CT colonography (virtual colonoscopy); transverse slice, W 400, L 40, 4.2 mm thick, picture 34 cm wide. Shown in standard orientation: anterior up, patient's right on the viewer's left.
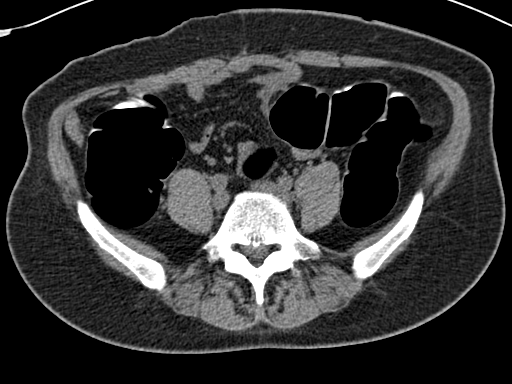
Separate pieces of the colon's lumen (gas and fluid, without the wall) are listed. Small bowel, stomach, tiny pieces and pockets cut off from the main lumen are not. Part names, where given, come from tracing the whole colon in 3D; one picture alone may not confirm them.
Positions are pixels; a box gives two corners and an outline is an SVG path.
The fluid lies against the front wall of the bowel, so the patient is prone (lying on the front).
The slice lies about 1 cm below the top of the iliac crests. The open lumen of the colon shows in 4 places.
1. Ascending colon, on the patient's right: x1=87 y1=103 x2=183 y2=224; 4.6 cm wide; under 5% fluid, tagged (350 HU), up to 5 mm deep, fluid at x1=115 y1=103 x2=149 y2=110.
2. Sigmoid colon, on the patient's left: x1=271 y1=87 x2=327 y2=147; 3.1 cm wide; filled with gas.
3. Sigmoid colon, on the patient's left: x1=328 y1=85 x2=385 y2=144; 2.6 cm wide; filled with gas.
4. Sigmoid-descending junction, on the patient's left: outline M394 98L406 99L413 114L409 139L394 166L395 197L380 216L366 223L351 224L344 218L342 206L346 177L357 171L350 166L353 153L360 144L373 140L369 132L377 124L391 119L390 101Z; 3.3 cm wide; gas-filled; some tagged residue lies along the wall.
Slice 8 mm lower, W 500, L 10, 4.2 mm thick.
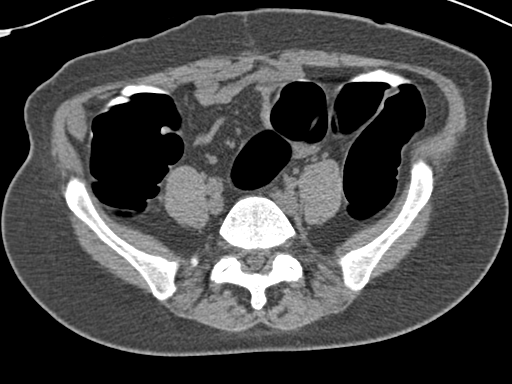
Colon lumen: 6 pieces.
1. Ascending colon, on the patient's right: x1=91 y1=87 x2=182 y2=209; 4.8 cm wide; fluid fills about 5%, tagged bright, near 510 HU, up to 6 mm deep, fluid at x1=129 y1=87 x2=164 y2=95 and x1=111 y1=97 x2=124 y2=106.
2. Sigmoid colon, near the midline: x1=233 y1=132 x2=288 y2=188; 2.7 cm wide; gas only.
3. Sigmoid colon, near the midline: x1=271 y1=83 x2=324 y2=139; 2.5 cm wide; gas-filled, no fluid.
4. Sigmoid colon, on the patient's left: x1=309 y1=118 x2=326 y2=140; 0.7 cm wide; no fluid.
5. Sigmoid colon, on the patient's left: outline M379 71L391 75L392 84L382 90L381 97L369 116L350 130H342L338 104L341 94L351 80Z; 2.4 cm wide; about 20% fluid, contrast-tagged, about 470 HU, up to 10 mm deep, fluid at x1=351 y1=71 x2=392 y2=85.
6. Sigmoid-descending junction, on the patient's left: outline M397 77L417 92L423 106L422 124L400 144L390 198L373 212L356 216L349 209L353 204L344 188L347 159L356 141L382 113L387 100L401 93Z; 3.4 cm wide; under 5% fluid, contrast-tagged, about 370 HU, up to 6 mm deep, fluid at x1=397 y1=77 x2=407 y2=85.
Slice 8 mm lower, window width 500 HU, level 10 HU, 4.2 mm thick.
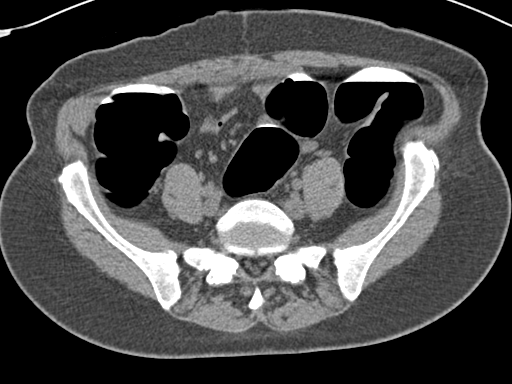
The open lumen of the colon shows in 4 places.
1. Ascending colon, on the patient's right: x1=95 y1=85 x2=187 y2=204; 4.0 cm wide; 5% of it is fluid, tagged (520 HU), up to 9 mm deep, fluid at x1=112 y1=85 x2=174 y2=97 and x1=101 y1=99 x2=110 y2=105.
2. Sigmoid colon, near the midline: outline M261 124H271L289 136L296 145L295 158L265 189L231 193L224 183L228 168L244 142Z; 3.3 cm wide; a trace of fluid.
3. Sigmoid colon, on the patient's left: x1=267 y1=75 x2=326 y2=135; 2.9 cm wide; about 5% fluid, tagged (590 HU), up to 5 mm deep, fluid at x1=290 y1=75 x2=312 y2=82.
4. Sigmoid colon near the descending colon, on the patient's left: outline M368 68L399 71L411 78L420 92L421 107L413 116L391 120L396 127L389 147L390 175L381 194L373 202L361 205L350 199L346 189L344 167L353 157L348 149L359 131L373 125L391 90L380 93L364 115L350 120L336 112V95L346 79Z; 2.9 cm wide; fluid fills about 10%, tagged bright, near 450 HU, up to 11 mm deep, fluid at x1=344 y1=68 x2=414 y2=84.